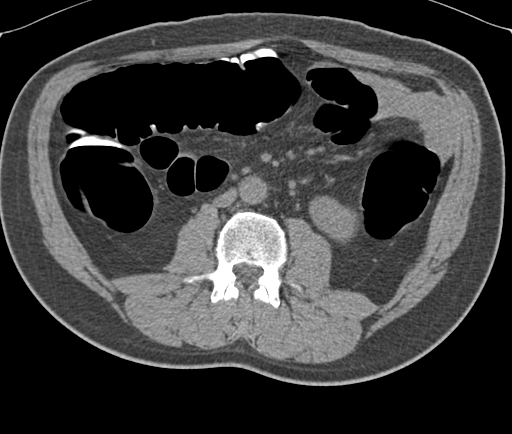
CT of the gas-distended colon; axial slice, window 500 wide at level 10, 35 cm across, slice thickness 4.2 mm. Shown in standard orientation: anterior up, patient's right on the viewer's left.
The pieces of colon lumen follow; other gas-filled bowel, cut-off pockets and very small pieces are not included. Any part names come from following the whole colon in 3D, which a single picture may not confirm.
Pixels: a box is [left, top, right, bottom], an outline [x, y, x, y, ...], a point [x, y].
The fluid lies against the front wall of the bowel, so the patient is prone (lying on the front).
Height: about 6 cm above the iliac crests. The open lumen of the colon shows in 3 places.
Transverse colon, on the patient's right, at outline [262, 49, 275, 53, 275, 59, 291, 76, 298, 91, 294, 97, 293, 84, 283, 112, 255, 122, 252, 131, 221, 129, 218, 120, 211, 126, 198, 122, 192, 127, 185, 122, 174, 131, 160, 130, 150, 122, 149, 133, 138, 134, 136, 142, 128, 143, 120, 140, 117, 126, 112, 128, 113, 136, 75, 125, 62, 112, 64, 100, 74, 88, 119, 69, 174, 64, 206, 66, 235, 58, 239, 60, 237, 68, 244, 73, 244, 56]: 4.2 cm wide, a little fluid, tagged bright, near 650 HU, up to 9 mm deep, fluid at [244, 49, 276, 61] and [222, 58, 239, 65]. Upper cecum or lowest ascending colon, on the patient's right, at outline [77, 131, 117, 144, 118, 150, 131, 157, 111, 163, 134, 169, 149, 191, 150, 211, 138, 227, 119, 229, 110, 224, 108, 217, 96, 214, 75, 172, 72, 176, 76, 194, 70, 195, 64, 186, 62, 163, 73, 143, 82, 137]: 3.6 cm wide, fluid fills about 5%, contrast-tagged, about 660 HU, fluid at [72, 131, 118, 148]. Descending colon, on the patient's left, at [364, 145, 437, 236]: 3.7 cm wide, filled with gas.